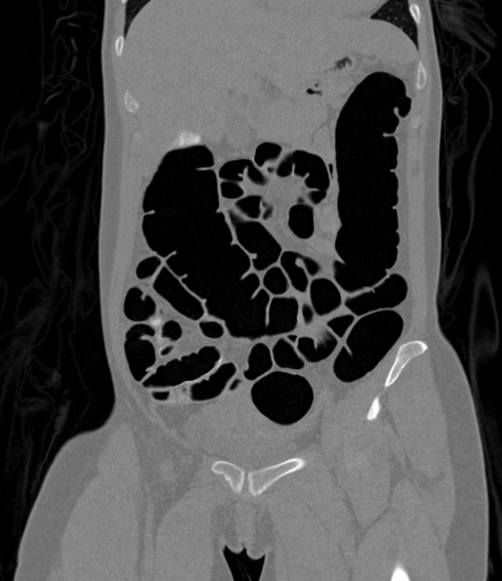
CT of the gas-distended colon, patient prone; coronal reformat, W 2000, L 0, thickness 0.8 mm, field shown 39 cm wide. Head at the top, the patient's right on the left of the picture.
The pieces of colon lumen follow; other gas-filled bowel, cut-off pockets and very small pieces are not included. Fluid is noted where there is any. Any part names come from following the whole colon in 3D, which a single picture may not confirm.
Pixels: a box is [left, top, right, bottom], an outline [x, y, x, y, ...], a point [x, y].
The open lumen of the colon shows in 6 places.
| Part | Side | Place | Width | Content |
| --- | --- | --- | --- | --- |
| transverse colon near the hepatic flexure | on the patient's right | outline [197, 146, 205, 147, 212, 157, 211, 165, 195, 169, 214, 173, 218, 202, 215, 212, 223, 215, 231, 237, 229, 244, 238, 246, 248, 257, 247, 270, 239, 279, 251, 274, 257, 277, 258, 285, 251, 299, 261, 290, 267, 294, 266, 327, 272, 300, 294, 299, 297, 309, 292, 329, 254, 337, 231, 334, 224, 319, 209, 313, 207, 299, 182, 281, 188, 275, 176, 274, 168, 264, 167, 260, 177, 251, 163, 256, 149, 245, 143, 221, 145, 215, 155, 210, 144, 210, 147, 188, 169, 152] | 5.0 cm | gas, with bright residue at its wall |
| sigmoid colon | near the midline | [252, 372, 312, 423] | 3.9 cm | gas |
| transverse colon | on the patient's left | [303, 306, 311, 321] | 0.7 cm | gas |
| transverse colon | on the patient's left | [311, 279, 339, 314] | 2.1 cm | gas |
| sigmoid-descending junction | on the patient's left | outline [382, 310, 392, 310, 400, 317, 402, 327, 398, 337, 370, 370, 355, 379, 342, 380, 336, 374, 334, 364, 343, 347, 352, 356, 352, 350, 347, 343, 352, 329, 362, 318] | 3.2 cm | gas |
| splenic flexure running into the transverse colon | on the patient's left | [335, 72, 410, 290] | 4.6 cm | gas |